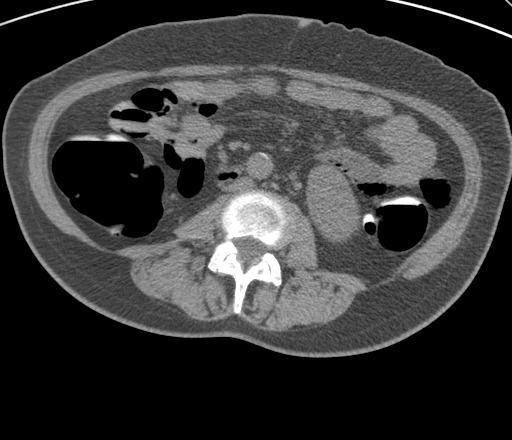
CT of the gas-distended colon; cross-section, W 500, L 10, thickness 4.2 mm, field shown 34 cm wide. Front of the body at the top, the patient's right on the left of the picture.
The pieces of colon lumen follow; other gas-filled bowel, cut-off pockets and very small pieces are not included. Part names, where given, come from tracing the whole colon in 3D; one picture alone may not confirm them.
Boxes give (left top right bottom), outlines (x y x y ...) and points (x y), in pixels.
Patient prone (lying on the front): fluid settles along the front wall.
Height: about 4 cm above the iliac crests. 2 separate pieces of colon lumen.
Ascending colon, on the patient's right, at outline (111 134 126 139 140 155 139 165 126 170 131 179 140 182 145 173 154 171 160 178 157 202 161 212 142 234 127 233 141 212 103 223 77 208 72 202 82 197 81 191 76 189 67 194 55 175 55 157 73 137): 4.0 cm wide, 5% of it is fluid, near 130 HU, up to 7 mm deep, fluid at (72 134 127 143). Descending colon, on the patient's left, at (380 197 426 249): 2.7 cm wide, about 15% fluid, tagged bright, near 270 HU, up to 7 mm deep, fluid at (383 197 419 207).